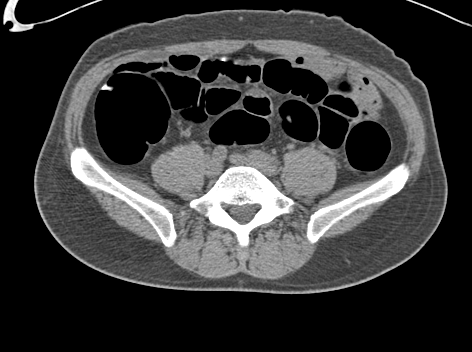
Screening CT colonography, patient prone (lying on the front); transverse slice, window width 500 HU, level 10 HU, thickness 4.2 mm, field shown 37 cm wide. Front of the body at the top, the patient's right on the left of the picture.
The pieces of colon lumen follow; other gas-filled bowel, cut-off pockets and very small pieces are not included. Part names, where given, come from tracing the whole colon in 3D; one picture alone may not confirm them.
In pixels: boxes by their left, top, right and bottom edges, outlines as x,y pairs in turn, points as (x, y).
Level: about 2 cm below the top of the iliac crests. 4 separate pieces of colon lumen.
| Part | Side | Place | Width | Content |
| --- | --- | --- | --- | --- |
| colon | on the patient's right | (l=96, t=74, r=168, b=162) | 4.5 cm | gas-filled; some tagged residue lies along the wall |
| colon | near the midline | (l=210, t=111, r=268, b=143) | 2.2 cm | no fluid |
| colon | on the patient's left | (l=281, t=101, r=316, b=140) | 1.9 cm | no fluid |
| colon | on the patient's left | (l=347, t=122, r=389, b=169) | 3.2 cm | no fluid |